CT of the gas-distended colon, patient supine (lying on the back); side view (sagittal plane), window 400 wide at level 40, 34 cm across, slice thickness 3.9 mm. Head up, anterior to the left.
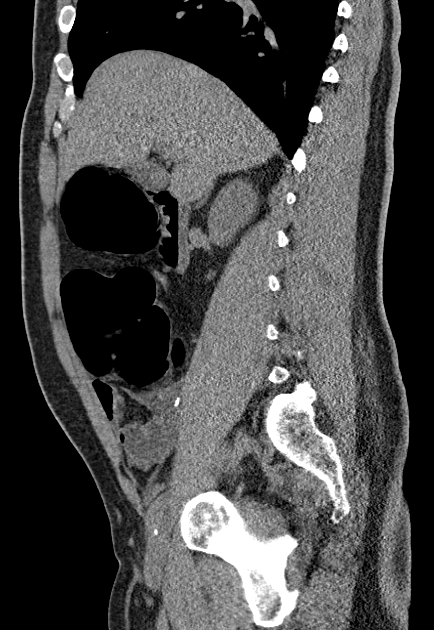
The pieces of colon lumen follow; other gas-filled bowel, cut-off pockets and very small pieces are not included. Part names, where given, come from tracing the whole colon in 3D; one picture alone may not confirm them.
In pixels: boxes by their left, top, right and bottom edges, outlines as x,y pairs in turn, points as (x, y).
The plane lies 4 cm right of the midline. The open lumen of the colon shows in 4 places.
1. Cecum: outline (127,268,141,269,152,279,153,299,128,322,89,334,108,360,106,369,96,373,76,350,63,305,62,283,79,270,111,281); 4.5 cm wide; gas only.
2. Transverse colon running into the right colic (hepatic) flexure: (l=62, t=169, r=156, b=252); 5.2 cm wide; gas only.
3. Ascending colon: (l=118, t=307, r=168, b=381); 3.5 cm wide; gas-filled, no fluid.
4. Ascending colon: (l=174, t=346, r=181, b=360); 0.5 cm wide; gas only.